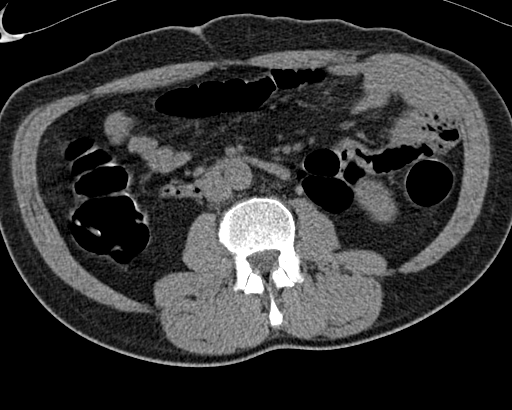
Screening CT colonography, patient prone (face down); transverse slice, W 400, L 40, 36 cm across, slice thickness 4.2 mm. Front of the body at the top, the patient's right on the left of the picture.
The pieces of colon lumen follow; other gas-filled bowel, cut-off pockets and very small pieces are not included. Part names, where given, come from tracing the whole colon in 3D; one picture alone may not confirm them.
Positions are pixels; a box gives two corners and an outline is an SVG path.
Height: about 5 cm above the iliac crests. Colon lumen: 5 pieces.
Cecum, on the patient's right, at x1=69 y1=142 x2=88 y2=156: 0.7 cm wide, gas only. Cecum, on the patient's right, at x1=74 y1=152 x2=104 y2=171: 0.7 cm wide, gas only. Ascending colon near the cecum, on the patient's right, at x1=74 y1=198 x2=147 y2=251: 2.5 cm wide, filled with gas. Cecum near the ascending colon, on the patient's right, at x1=76 y1=168 x2=126 y2=192: 1.5 cm wide, filled with gas. Descending colon, on the patient's left, at x1=407 y1=162 x2=449 y2=204: 2.7 cm wide, gas only.